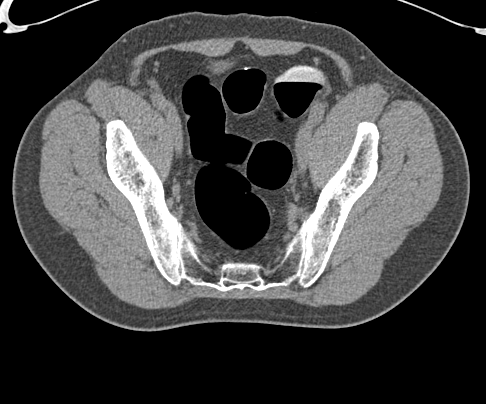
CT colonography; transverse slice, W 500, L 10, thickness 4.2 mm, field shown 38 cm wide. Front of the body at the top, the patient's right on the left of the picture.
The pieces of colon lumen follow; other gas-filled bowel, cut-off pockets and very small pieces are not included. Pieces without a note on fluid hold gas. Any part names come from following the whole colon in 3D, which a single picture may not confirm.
In pixels: boxes by their left, top, right and bottom edges, outlines as x,y pairs in turn, points as (x, y).
Position: prone (face down), as the fluid layers on the anterior side.
Height: about 9 cm below the top of the iliac crests. Colon lumen: 5 pieces.
1. Loop of colon, on the patient's right: outline (198,77,203,78,219,95,224,113,223,134,247,143,241,158,220,161,198,157,193,153,188,125,193,115,185,110,183,94,187,83); 2.7 cm wide.
2. Loop of colon, near the midline: (l=196, t=167, r=267, b=245); 3.8 cm wide.
3. Loop of colon, near the midline: (l=223, t=70, r=264, b=112); 2.9 cm wide.
4. Loop of colon, near the midline: (l=248, t=142, r=291, b=187); 3.2 cm wide.
5. Loop of colon, on the patient's left: (l=275, t=66, r=322, b=116); 3.0 cm wide; 40% of it is fluid, near 170 HU, up to 16 mm deep, fluid at (l=275, t=66, r=322, b=85).
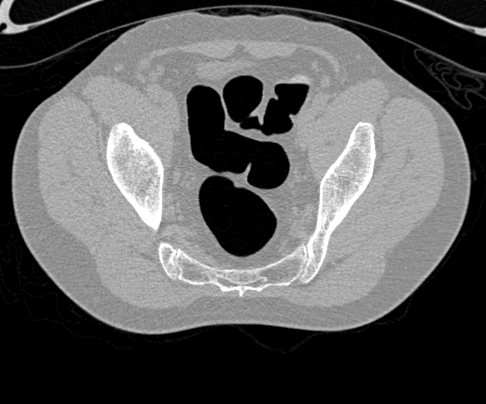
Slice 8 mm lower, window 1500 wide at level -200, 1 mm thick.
Colon lumen: 3 pieces.
1. Loop of colon, on the patient's right: outline (196,86,209,87,219,96,225,131,282,148,288,170,280,184,270,188,251,184,248,181,250,161,243,171,234,172,216,171,195,158,187,98); 3.1 cm wide.
2. Loop of colon, near the midline: (l=199, t=176, r=275, b=255); 4.7 cm wide.
3. Loop of colon, near the midline: outline (299,75,307,79,307,90,298,110,287,116,292,124,288,130,266,134,259,128,244,128,240,121,230,116,223,91,231,80,250,76,261,83,260,100,247,115,248,118,256,117,261,126,268,103,271,99,276,101,279,98,275,91,279,81); 2.8 cm wide; fluid fills about 5%, near 160 HU, up to 8 mm deep, fluid at (l=282, t=75, r=308, b=84).
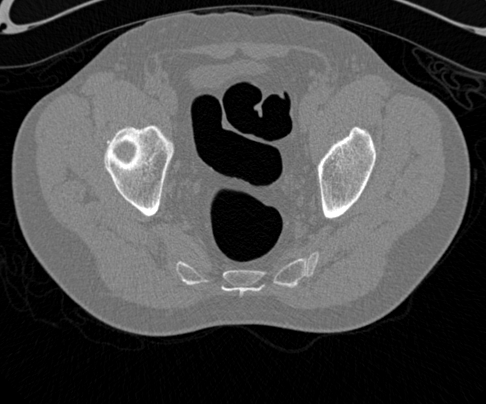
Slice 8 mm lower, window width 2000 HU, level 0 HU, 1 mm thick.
Colon lumen: 3 pieces.
1. Loop of colon, near the midline: outline (204,95,218,101,222,129,278,151,281,170,277,178,267,184,253,184,241,177,226,175,203,160,194,138,191,110,195,99); 3.3 cm wide.
2. Loop of colon, near the midline: (l=211, t=190, r=281, b=261); 4.8 cm wide.
3. Loop of colon, near the midline: (l=223, t=83, r=291, b=140); 2.4 cm wide.